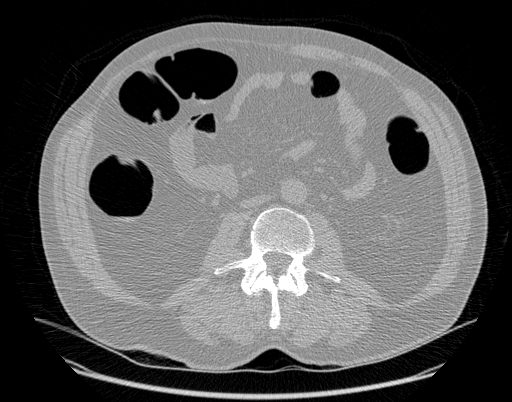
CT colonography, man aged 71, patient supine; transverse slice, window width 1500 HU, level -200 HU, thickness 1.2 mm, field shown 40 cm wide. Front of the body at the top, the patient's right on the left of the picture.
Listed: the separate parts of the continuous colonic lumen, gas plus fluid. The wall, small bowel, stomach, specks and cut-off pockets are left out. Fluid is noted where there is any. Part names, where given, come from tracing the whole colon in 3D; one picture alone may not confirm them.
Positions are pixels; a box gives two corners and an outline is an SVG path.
The slice lies about 4 cm above the iliac crests. The open lumen of the colon shows in 4 places.
1. Ascending colon, on the patient's right: x1=90 y1=156 x2=152 y2=222; 4.0 cm wide; under 5% fluid, not tagged, about 30 HU, up to 5 mm deep, fluid at x1=116 y1=216 x2=136 y2=222.
2. Transverse colon, on the patient's right: outline M136 72L142 73L154 82L156 77L175 98L178 109L169 119L163 118L161 110L157 107L151 114L154 119L151 123L146 120L142 121L127 112L121 105L120 89L126 80Z; 3.1 cm wide.
3. Transverse colon, on the patient's right: x1=155 y1=48 x2=236 y2=98; 3.6 cm wide.
4. Descending colon, on the patient's left: x1=387 y1=117 x2=428 y2=173; 2.9 cm wide.
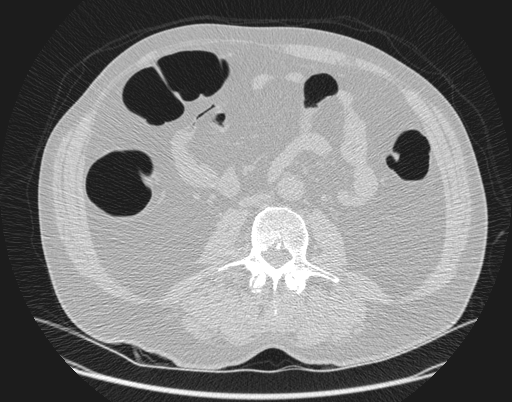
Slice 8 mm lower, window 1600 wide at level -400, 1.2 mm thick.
Colon lumen: 4 pieces.
1. Ascending colon, on the patient's right: x1=86 y1=151 x2=151 y2=215; 4.2 cm wide.
2. Transverse colon, on the patient's right: outline M150 67L155 70L183 107L176 118L164 120L160 124L150 123L145 117L132 111L123 99L125 86L130 78Z; 3.3 cm wide.
3. Transverse colon, on the patient's right: x1=158 y1=51 x2=227 y2=100; 3.4 cm wide.
4. Descending colon, on the patient's left: x1=387 y1=130 x2=429 y2=179; 2.3 cm wide.
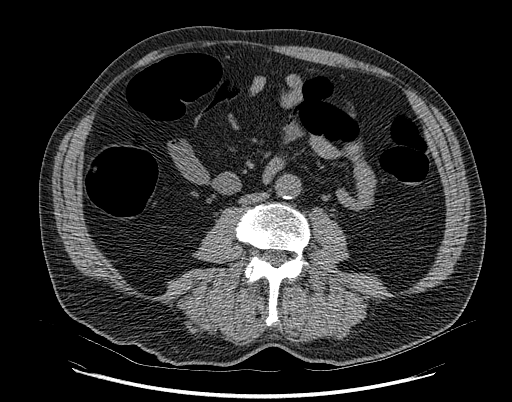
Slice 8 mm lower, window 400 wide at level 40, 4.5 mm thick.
Colon lumen: 5 pieces.
1. Ascending colon, on the patient's right: x1=87 y1=148 x2=156 y2=214; 4.4 cm wide.
2. Transverse colon, on the patient's right: x1=128 y1=55 x2=219 y2=119; 3.6 cm wide.
3. Sigmoid colon, on the patient's left: x1=304 y1=104 x2=351 y2=137; 2.1 cm wide.
4. Descending colon, on the patient's left: x1=381 y1=148 x2=427 y2=180; 2.4 cm wide.
5. Descending colon, on the patient's left: x1=398 y1=129 x2=412 y2=141; 0.7 cm wide.